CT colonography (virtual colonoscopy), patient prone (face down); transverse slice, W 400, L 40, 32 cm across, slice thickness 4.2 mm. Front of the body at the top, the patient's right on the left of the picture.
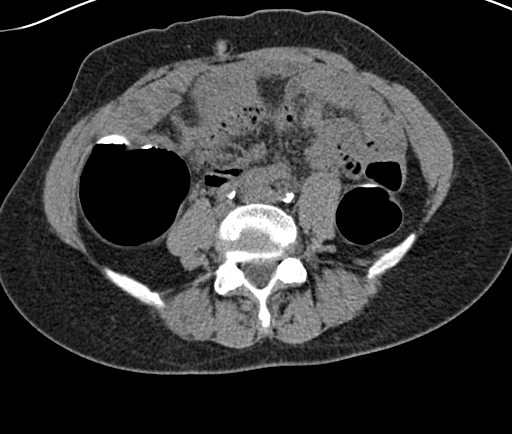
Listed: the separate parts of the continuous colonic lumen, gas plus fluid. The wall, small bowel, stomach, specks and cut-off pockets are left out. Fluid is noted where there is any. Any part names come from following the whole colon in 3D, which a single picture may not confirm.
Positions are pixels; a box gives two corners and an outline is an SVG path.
Height: at the iliac crests. Colon lumen: 2 pieces.
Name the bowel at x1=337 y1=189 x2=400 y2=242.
Descending colon near the sigmoid colon, 3.2 cm wide.
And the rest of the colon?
Stretch from the ascending colon to the cecum, on the patient's right, x1=81 y1=137 x2=188 y2=243, 5.4 cm wide, a little fluid, tagged (760 HU), up to 6 mm deep, fluid at x1=98 y1=137 x2=120 y2=145 and x1=142 y1=145 x2=155 y2=150.
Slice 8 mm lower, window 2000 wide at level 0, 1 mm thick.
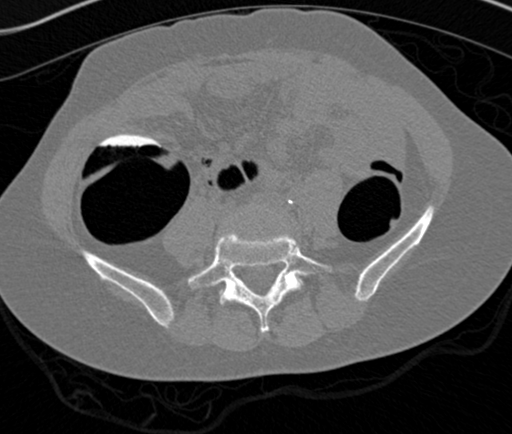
The open lumen of the colon shows in 4 places.
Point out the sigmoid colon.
Near the midline, x1=218 y1=166 x2=243 y2=188, 1.2 cm wide; near the midline, x1=243 y1=162 x2=256 y2=178, 0.6 cm wide.
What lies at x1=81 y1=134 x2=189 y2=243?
Cecum near the ascending colon, 4.8 cm wide, about 5% fluid, tagged bright, near 950 HU, up to 9 mm deep, fluid at x1=99 y1=134 x2=159 y2=148.
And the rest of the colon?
Junction of the sigmoid and descending colon, on the patient's left, x1=338 y1=177 x2=399 y2=240, 3.1 cm wide.
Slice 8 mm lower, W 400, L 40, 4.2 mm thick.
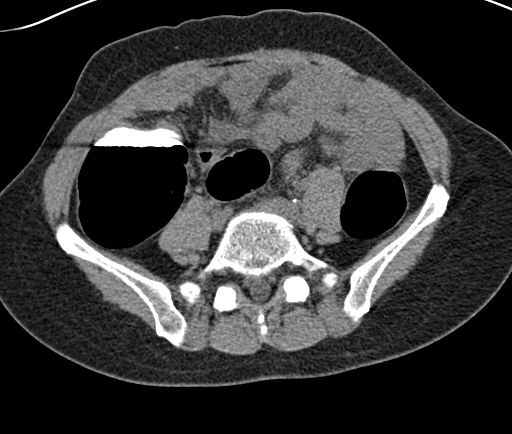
Colon lumen: 3 pieces.
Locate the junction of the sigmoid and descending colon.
On the patient's left, x1=342 y1=172 x2=404 y2=236, 3.5 cm wide.
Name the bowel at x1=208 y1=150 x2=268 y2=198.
Sigmoid colon, 2.3 cm wide.
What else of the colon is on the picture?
Cecum near the ascending colon, on the patient's right, x1=79 y1=128 x2=185 y2=246, 5.5 cm wide, 15% of it is fluid, contrast-tagged, about 920 HU, up to 14 mm deep, fluid at x1=95 y1=128 x2=180 y2=149.